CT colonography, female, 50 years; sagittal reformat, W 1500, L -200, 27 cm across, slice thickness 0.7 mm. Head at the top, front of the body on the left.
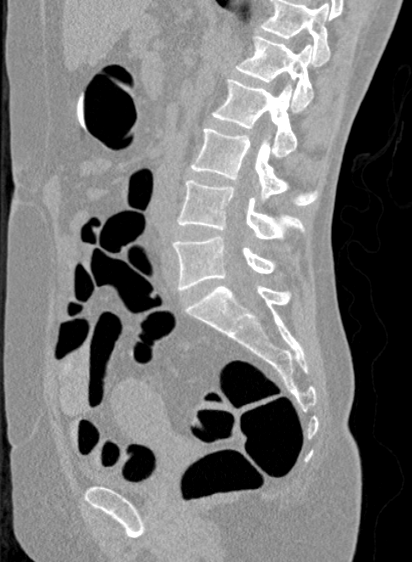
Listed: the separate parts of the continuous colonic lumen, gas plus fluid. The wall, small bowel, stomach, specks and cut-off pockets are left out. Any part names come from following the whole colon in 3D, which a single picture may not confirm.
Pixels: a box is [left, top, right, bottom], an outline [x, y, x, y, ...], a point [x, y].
Position: prone (face down), as the fluid layers on the front side.
The plane lies in the midline. 6 separate pieces of colon lumen.
1. Transverse colon: [78, 66, 135, 149]; 3.5 cm wide; fluid fills about 5%, tagged bright, near 690 HU, up to 5 mm deep, fluid at [78, 92, 85, 128].
2. Sigmoid colon: outline [157, 311, 158, 313, 159, 311, 164, 311, 165, 313, 172, 315, 173, 326, 167, 334, 153, 339, 152, 343, 149, 345, 150, 358, 146, 362, 139, 362, 135, 358, 134, 352, 136, 345, 143, 342, 140, 337, 140, 335, 144, 334, 142, 324, 149, 315, 156, 313]; 1.6 cm wide; filled with gas.
3. Rectum: [182, 450, 262, 498]; 2.6 cm wide; gas only.
4. Sigmoid colon: [192, 410, 233, 441]; 1.8 cm wide; gas-filled, no fluid.
5. Rectosigmoid region: outline [233, 361, 240, 361, 254, 367, 279, 391, 235, 407, 221, 387, 221, 373]; 2.6 cm wide; gas only.
6. Rectosigmoid region: [241, 398, 302, 476]; 3.6 cm wide; gas only.